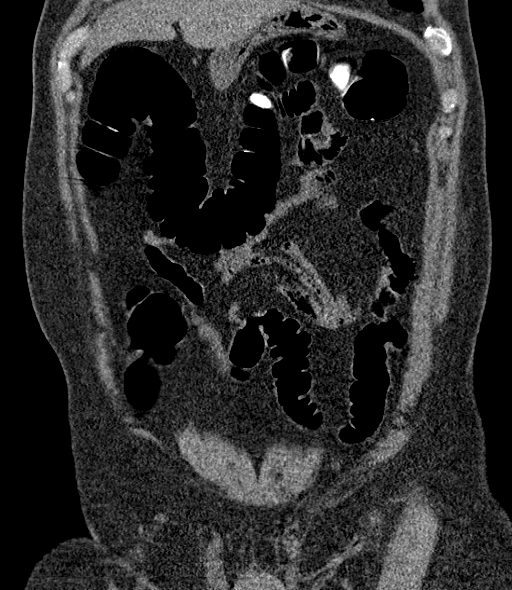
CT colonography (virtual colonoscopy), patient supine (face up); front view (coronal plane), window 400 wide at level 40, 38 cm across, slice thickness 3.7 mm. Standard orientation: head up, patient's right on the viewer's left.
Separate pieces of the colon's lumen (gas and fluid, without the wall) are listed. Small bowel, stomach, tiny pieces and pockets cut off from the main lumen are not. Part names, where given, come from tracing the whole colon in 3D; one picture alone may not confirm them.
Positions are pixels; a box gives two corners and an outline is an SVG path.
13 separate pieces of colon lumen.
| Part | Side | Place | Width | Content |
| --- | --- | --- | --- | --- |
| ascending colon | on the patient's right | x1=78 y1=150 x2=116 y2=183 | 2.1 cm | filled with gas |
| ascending colon near the right colic (hepatic) flexure | on the patient's right | outline M89 123H93L107 129L110 132L127 138L128 141L123 151L120 154H115L89 145L84 137V129Z | 1.6 cm | filled with gas |
| transverse colon running into the right colic (hepatic) flexure | on the patient's right | outline M143 50L176 73L190 93L195 117L183 126L195 129L201 142L204 172L197 177L206 184L198 210L215 191L227 196L235 190L233 180L247 185L234 174L236 155L264 154L244 146L247 129L275 137L270 204L261 227L245 229L241 242H220L204 252L163 231L166 218H155L150 207L156 193L148 163L156 140L151 110L142 119L122 114L131 132L90 114L104 61L121 51Z | 4.5 cm | almost all gas |
| cecum | on the patient's right | x1=127 y1=365 x2=154 y2=406 | 1.8 cm | gas-filled, no fluid |
| cecum-ascending junction | on the patient's right | x1=130 y1=289 x2=145 y2=301 | 0.8 cm | gas-filled, no fluid |
| cecum near the ascending colon | on the patient's right | outline M153 294L164 296L175 303L178 308L176 320L183 324L180 338L164 347L167 352L165 359L158 358L159 351L149 352L148 347L139 346L130 328V320L138 307Z | 3.4 cm | filled with gas |
| sigmoid colon | near the midline | x1=231 y1=321 x2=262 y2=366 | 2.0 cm | no fluid |
| transverse colon | near the midline | x1=247 y1=107 x2=272 y2=126 | 1.2 cm | gas only |
| sigmoid colon | near the midline | outline M271 311L280 315L281 323L288 319L294 321L297 325L294 330L296 337L302 332L308 335V342L301 346L305 351L303 357L306 365L298 370L309 374V385L294 398L295 402L307 399L304 409L311 404L313 406V410L304 420L290 413L280 401L277 383L281 379L278 374L274 375L273 369L274 365L286 357L280 353L271 355L279 344H269L270 334L261 322V318Z | 1.8 cm | gas-filled, no fluid |
| transverse colon | near the midline | x1=262 y1=55 x2=282 y2=80 | 1.4 cm | no fluid |
| transverse colon | on the patient's left | x1=281 y1=45 x2=316 y2=67 | 1.7 cm | part gas, part fluid |
| sigmoid colon near the descending colon | on the patient's left | outline M381 324H396L403 331L404 339L400 344H396L393 338L378 343L384 352L379 362L388 382L383 394L380 419L369 434H362L359 438L344 436L348 434V427L360 433L353 422L359 419L351 410L355 406L351 397L352 386L361 381L355 375L357 339L366 327L377 328Z | 2.3 cm | filled with gas |
| left colic (splenic) flexure running into the transverse colon | on the patient's left | x1=348 y1=51 x2=406 y2=118 | 3.0 cm | gas-filled, no fluid |